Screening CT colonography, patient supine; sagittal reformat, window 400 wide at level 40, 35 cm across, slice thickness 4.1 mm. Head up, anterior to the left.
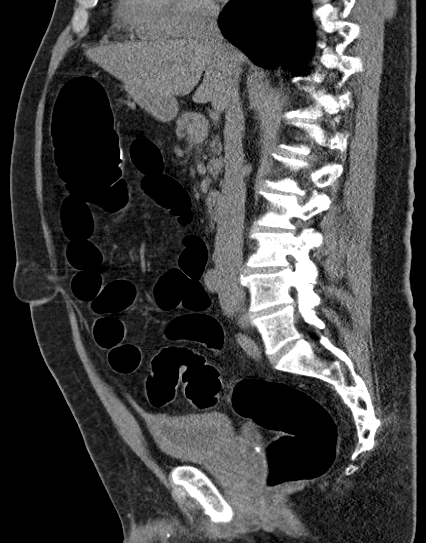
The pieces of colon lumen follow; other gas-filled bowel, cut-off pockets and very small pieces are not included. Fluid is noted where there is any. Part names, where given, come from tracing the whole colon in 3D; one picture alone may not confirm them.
Boxes give (left top right bottom), outlines (x y x y ...) and points (x y), in pixels.
The plane lies 2 cm right of the midline. The open lumen of the colon shows in 3 places.
1. Transverse colon: (52 78 125 209); 4.9 cm wide.
2. Sigmoid colon: outline (171 348 201 357 205 368 213 368 217 372 215 378 219 381 219 388 207 404 199 405 188 397 186 389 190 380 183 380 183 375 189 366 185 363 181 363 177 368 172 396 160 404 151 402 148 384 149 378 152 380 156 375 153 361 164 349); 2.3 cm wide.
3. Rectum near the sigmoid colon: outline (247 381 286 386 327 414 334 436 339 438 334 440 333 457 321 473 269 482 270 446 283 438 299 436 265 426 238 411 233 404 234 390); 3.6 cm wide; almost all gas.